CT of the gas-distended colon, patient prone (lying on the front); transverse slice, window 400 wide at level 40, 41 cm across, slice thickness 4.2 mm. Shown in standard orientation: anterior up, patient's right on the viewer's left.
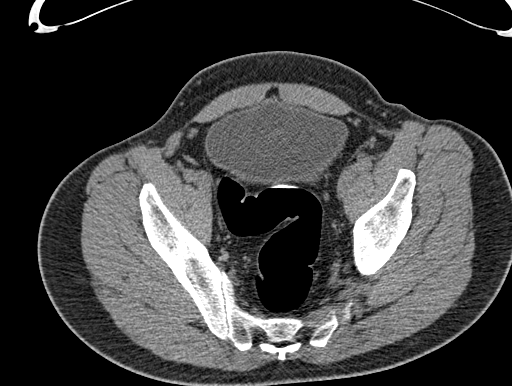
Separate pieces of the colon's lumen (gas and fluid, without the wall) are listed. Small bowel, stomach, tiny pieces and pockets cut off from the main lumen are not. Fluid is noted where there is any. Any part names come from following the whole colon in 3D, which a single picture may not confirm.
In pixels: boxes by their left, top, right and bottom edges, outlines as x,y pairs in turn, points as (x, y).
The slice lies about 11 cm below the iliac crests. One piece of colon lumen.
1. Stretch from the rectum to the sigmoid colon, near the midline: outline (224,180,241,188,241,205,249,197,256,200,261,193,276,189,305,191,317,201,320,217,316,250,312,261,305,263,310,281,296,304,275,308,265,302,259,290,266,275,260,267,260,255,274,235,302,216,288,214,266,230,236,233,230,229,220,202); 3.6 cm wide; gas-filled; some tagged residue lies along the wall.